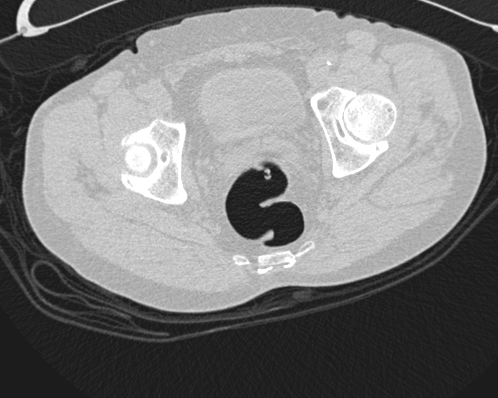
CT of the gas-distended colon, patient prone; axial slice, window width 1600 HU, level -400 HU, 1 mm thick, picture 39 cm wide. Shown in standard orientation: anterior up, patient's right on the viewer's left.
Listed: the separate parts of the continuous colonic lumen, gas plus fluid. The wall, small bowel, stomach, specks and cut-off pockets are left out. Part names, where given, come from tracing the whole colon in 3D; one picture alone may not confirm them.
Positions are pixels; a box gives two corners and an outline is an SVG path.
Height: about 13 cm below the iliac crests. Colon lumen: one piece.
1. Rectum, near the midline: outline M266 164L282 172L286 185L282 192L260 201L258 205L265 208L275 203H291L302 217L301 233L285 244H265L274 238L272 228L255 238L243 236L230 222L226 209L228 194L244 173L263 171L265 180L271 178V170Z; 2.6 cm wide; gas only.